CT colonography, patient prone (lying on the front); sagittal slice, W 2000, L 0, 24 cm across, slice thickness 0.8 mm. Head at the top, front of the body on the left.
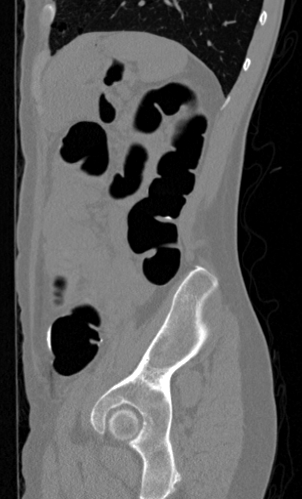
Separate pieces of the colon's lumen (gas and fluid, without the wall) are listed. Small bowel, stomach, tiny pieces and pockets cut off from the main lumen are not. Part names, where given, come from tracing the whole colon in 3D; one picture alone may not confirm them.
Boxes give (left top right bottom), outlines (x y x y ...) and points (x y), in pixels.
The plane lies 7 cm left of the midline. 5 separate pieces of colon lumen.
1. Junction of the sigmoid and descending colon: (47 306 99 375); 3.1 cm wide; under 5% fluid, tagged (1000 HU), up to 4 mm deep, fluid at (47 332 51 339).
2. Transverse colon: (61 122 107 174); 2.8 cm wide; no fluid.
3. Transverse colon near the splenic flexure: outline (134 145 141 147 146 154 140 173 138 187 131 194 123 197 114 197 110 193 110 186 116 174 119 174 121 177 125 176 124 169 126 160); 1.6 cm wide; gas only.
4. Descending colon near the splenic flexure: outline (196 116 202 116 206 125 200 134 202 144 197 163 187 169 194 176 192 189 182 195 185 201 177 216 153 216 175 225 176 241 160 246 179 251 174 275 163 284 156 284 144 274 143 263 156 254 157 248 142 252 132 249 128 215 149 196 151 183 162 176 158 173 161 158 176 151 175 139); 2.6 cm wide; gas-filled, no fluid.
5. Splenic flexure: outline (172 83 187 88 191 92 192 97 182 102 177 111 172 114 166 114 158 103 154 101 152 104 160 114 158 125 151 131 143 131 136 127 137 113 147 93); 1.9 cm wide; gas only.